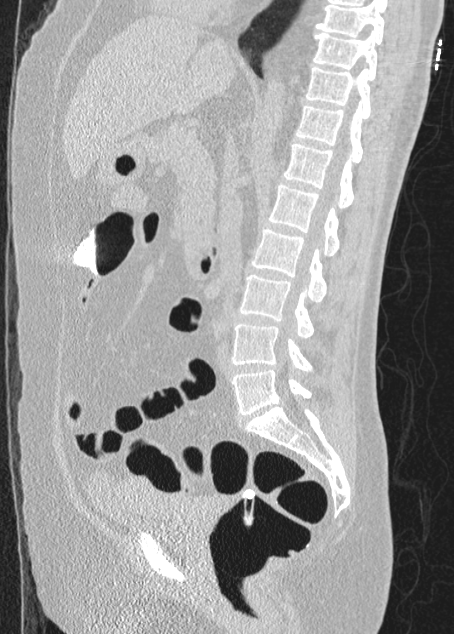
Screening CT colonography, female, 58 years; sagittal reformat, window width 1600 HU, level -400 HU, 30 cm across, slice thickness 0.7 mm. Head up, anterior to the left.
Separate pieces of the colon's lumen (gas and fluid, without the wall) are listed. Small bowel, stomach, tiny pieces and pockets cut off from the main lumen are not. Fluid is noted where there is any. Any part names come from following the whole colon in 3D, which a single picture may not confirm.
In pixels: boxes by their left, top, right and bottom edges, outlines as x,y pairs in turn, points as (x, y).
Position: prone (face down), as the fluid layers on the anterior side.
The plane lies in the midline. The open lumen of the colon shows in 7 places.
Colonic loop at outline (117,212,125,213,132,219,130,231,133,241,126,255,117,266,104,274,96,274,88,266,77,264,74,261,74,253,81,242,89,237,90,230,97,228): 2.7 cm wide, fluid fills about 30%, contrast-tagged, about 960 HU, up to 19 mm deep, fluid at (l=74, t=228, r=101, b=274). Colonic loop at outline (137,442,141,447,143,445,145,447,146,445,155,447,161,455,170,459,179,474,178,490,166,491,159,489,146,474,137,474,131,471,127,464,127,457,136,448): 1.8 cm wide. Colonic loop at (l=184, t=447, r=201, b=472): 1.0 cm wide. Colonic loop at outline (255,497,305,527,309,540,299,551,289,548,286,557,268,555,260,569,241,577,236,586,251,615,235,609,222,593,210,536,222,516,241,501,242,523,249,529,255,518): 3.3 cm wide, gas, with bright residue at its wall. Colonic loop at (l=211, t=441, r=247, b=494): 2.2 cm wide. Colonic loop at (l=254, t=452, r=303, b=492): 2.2 cm wide. Colonic loop at (l=278, t=481, r=326, b=523): 2.5 cm wide.